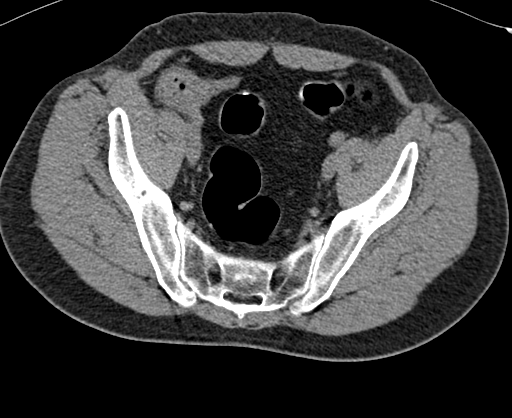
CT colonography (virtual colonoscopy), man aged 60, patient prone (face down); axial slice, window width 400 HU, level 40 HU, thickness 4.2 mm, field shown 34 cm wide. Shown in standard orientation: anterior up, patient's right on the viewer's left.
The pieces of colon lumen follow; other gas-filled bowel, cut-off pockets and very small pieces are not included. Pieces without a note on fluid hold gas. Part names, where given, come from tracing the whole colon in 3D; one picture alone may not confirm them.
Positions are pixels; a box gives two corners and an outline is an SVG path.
The slice lies about 8 cm below the iliac crests. 3 separate pieces of colon lumen.
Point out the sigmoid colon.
Near the midline, x1=222 y1=96 x2=261 y2=131, 2.2 cm wide; on the patient's left, x1=304 y1=85 x2=341 y2=111, 1.6 cm wide.
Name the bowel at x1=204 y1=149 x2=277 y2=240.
Rectum near the sigmoid colon, 2.9 cm wide.
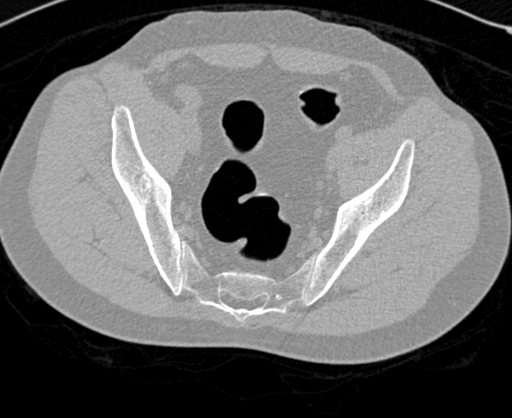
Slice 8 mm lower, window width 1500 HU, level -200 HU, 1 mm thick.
The open lumen of the colon shows in 3 places.
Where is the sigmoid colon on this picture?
Near the midline, x1=223 y1=101 x2=263 y2=150, 2.6 cm wide; on the patient's left, x1=300 y1=89 x2=338 y2=123, 1.9 cm wide.
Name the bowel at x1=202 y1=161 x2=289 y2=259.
Rectum near the sigmoid colon, 2.7 cm wide.
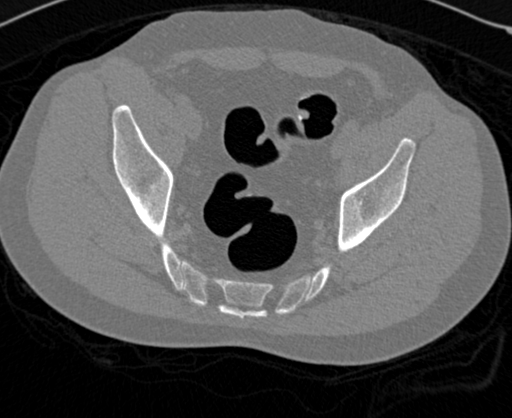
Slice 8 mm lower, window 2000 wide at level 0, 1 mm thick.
Colon lumen: 4 pieces.
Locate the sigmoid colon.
Near the midline, x1=224 y1=107 x2=277 y2=165, 2.2 cm wide; near the midline, x1=280 y1=119 x2=295 y2=133, 0.8 cm wide; on the patient's left, x1=299 y1=95 x2=335 y2=137, 1.7 cm wide.
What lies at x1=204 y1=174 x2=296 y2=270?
Rectum near the sigmoid colon, 3.1 cm wide.